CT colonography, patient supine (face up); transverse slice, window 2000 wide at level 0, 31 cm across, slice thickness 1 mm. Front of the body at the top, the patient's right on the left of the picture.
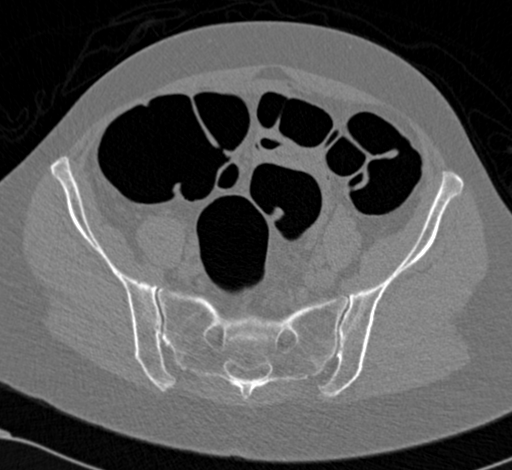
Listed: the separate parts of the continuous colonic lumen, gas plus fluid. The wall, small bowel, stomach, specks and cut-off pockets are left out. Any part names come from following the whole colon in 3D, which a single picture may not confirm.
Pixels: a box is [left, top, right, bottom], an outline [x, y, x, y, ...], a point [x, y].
Level: about 6 cm below the top of the iliac crests. Colon lumen: 7 pieces.
Colonic loop, on the patient's right, at [98, 93, 248, 202]: 5.3 cm wide, no fluid. Colonic loop, near the midline, at [197, 196, 267, 289]: 4.2 cm wide, filled with gas. Colonic loop, near the midline, at [218, 164, 237, 187]: 0.9 cm wide, gas-filled, no fluid. Colonic loop, near the midline, at [250, 164, 320, 238]: 2.6 cm wide, gas only. Colonic loop, on the patient's left, at outline [266, 93, 274, 93, 287, 100, 295, 99, 317, 107, 328, 115, 331, 127, 319, 143, 306, 146, 281, 132, 280, 113, 271, 126, 264, 126, 258, 118, 257, 111, 261, 98]: 2.5 cm wide, gas-filled, no fluid. Colonic loop, on the patient's left, at [327, 137, 364, 175]: 2.0 cm wide, filled with gas. Colonic loop, on the patient's left, at outline [364, 112, 393, 127, 420, 159, 419, 178, 407, 196, 383, 213, 362, 212, 350, 195, 369, 182, 371, 161, 389, 160, 399, 154, 396, 147, 374, 154, 352, 135, 349, 120]: 2.7 cm wide, filled with gas.